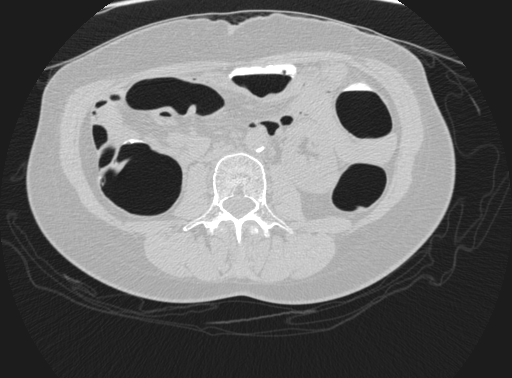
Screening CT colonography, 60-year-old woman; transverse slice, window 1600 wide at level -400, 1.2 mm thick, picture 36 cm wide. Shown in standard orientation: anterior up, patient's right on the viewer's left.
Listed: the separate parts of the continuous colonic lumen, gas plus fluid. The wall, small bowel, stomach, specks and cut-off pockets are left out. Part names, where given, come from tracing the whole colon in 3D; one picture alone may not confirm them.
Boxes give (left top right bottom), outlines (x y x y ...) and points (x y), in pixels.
The fluid lies against the front wall of the bowel, so the patient is prone (face down).
The slice lies about 5 cm above the iliac crests. Colon lumen: 6 pieces.
| Part | Side | Place | Width | Content |
| --- | --- | --- | --- | --- |
| ascending colon | on the patient's right | (99 149 113 166) | 0.7 cm | gas only |
| ascending colon | on the patient's right | (102 144 181 214) | 4.2 cm | gas-filled; some tagged residue lies along the wall |
| sigmoid colon | on the patient's right | (126 78 223 114) | 2.1 cm | no fluid |
| transverse colon | near the midline | (232 64 293 96) | 1.9 cm | fluid fills about 40%, tagged bright, near 550 HU, up to 10 mm deep, fluid at (232 64 293 77) |
| descending colon | on the patient's left | (333 164 385 210) | 2.9 cm | no fluid |
| transverse colon | on the patient's left | (336 84 391 137) | 3.1 cm | fluid fills about 10%, tagged (560 HU), up to 6 mm deep, fluid at (344 84 372 92) |
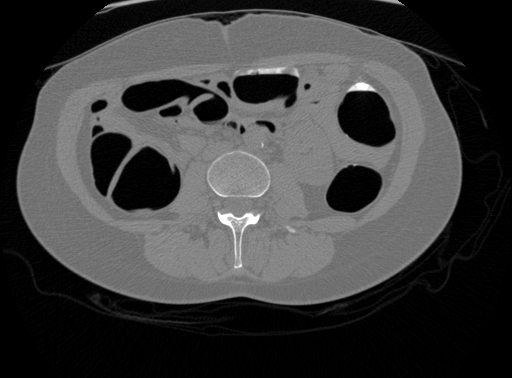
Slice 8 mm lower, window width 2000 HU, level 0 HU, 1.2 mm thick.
Colon lumen: 7 pieces.
| Part | Side | Place | Width | Content |
| --- | --- | --- | --- | --- |
| ascending colon | on the patient's right | outline (109 133 126 137 130 142 130 147 113 172 104 195 95 182 91 149 94 141 99 136) | 2.3 cm | no fluid |
| ascending colon | on the patient's right | (112 147 179 209) | 3.6 cm | gas-filled, no fluid |
| sigmoid colon | on the patient's right | outline (164 80 178 80 209 92 203 92 189 102 190 98 187 95 180 95 163 104 144 110 134 110 123 102 123 94 128 88 147 82) | 1.8 cm | no fluid |
| sigmoid colon | near the midline | (194 94 227 120) | 1.5 cm | filled with gas |
| transverse colon | near the midline | (234 68 297 106) | 2.4 cm | about 20% fluid, tagged bright, near 420 HU, up to 7 mm deep, fluid at (236 68 297 77) |
| descending colon | on the patient's left | (327 166 380 211) | 3.0 cm | gas-filled, no fluid |
| transverse colon | on the patient's left | (338 83 394 145) | 3.4 cm | 10% of it is fluid, tagged (1010 HU), up to 7 mm deep, fluid at (348 83 374 92) |
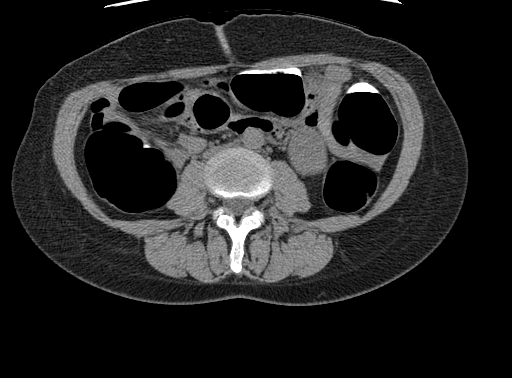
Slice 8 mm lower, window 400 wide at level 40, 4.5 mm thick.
6 separate pieces of colon lumen.
| Part | Side | Place | Width | Content |
| --- | --- | --- | --- | --- |
| ascending colon | on the patient's right | (86 132 174 210) | 4.2 cm | filled with gas |
| sigmoid colon | on the patient's right | outline (156 74 167 75 178 86 177 89 164 100 148 108 134 110 122 104 120 95 123 90 141 84 144 78) | 2.0 cm | 20% of it is fluid, untagged (0 HU), up to 7 mm deep, fluid at (142 74 173 83) |
| sigmoid colon | near the midline | (195 95 228 127) | 2.0 cm | filled with gas |
| transverse colon | near the midline | (232 68 303 114) | 2.9 cm | 15% of it is fluid, contrast-tagged, about 390 HU, up to 7 mm deep, fluid at (239 68 300 77) |
| descending colon | on the patient's left | (325 162 373 210) | 2.7 cm | no fluid |
| transverse colon | on the patient's left | (340 83 396 152) | 3.0 cm | about 10% fluid, tagged bright, near 800 HU, up to 9 mm deep, fluid at (348 83 376 95) |